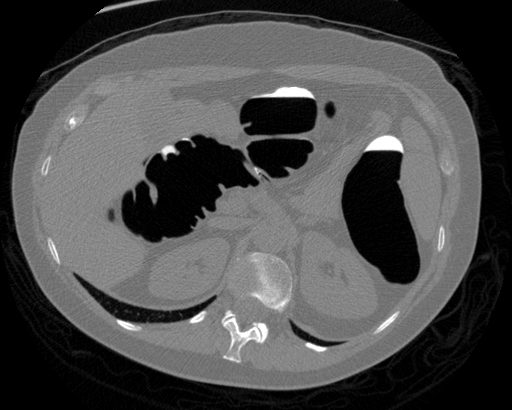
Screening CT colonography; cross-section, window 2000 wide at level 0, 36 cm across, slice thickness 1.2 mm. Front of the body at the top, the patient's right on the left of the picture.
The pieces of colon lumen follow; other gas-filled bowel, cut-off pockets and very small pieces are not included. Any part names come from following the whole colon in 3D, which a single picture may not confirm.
Positions are pixels; a box gives two corners and an outline is an SVG path.
Patient prone (face down): fluid settles along the anterior wall.
Level: about 13 cm above the iliac crests. The open lumen of the colon shows in 4 places.
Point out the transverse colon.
Transverse colon running into the right colic (hepatic) flexure, on the patient's right, outline M197 135L238 150L244 157L242 165L257 184L226 187L218 182L221 193L214 199V210L202 205L204 217L195 214V224L189 225L191 230L181 235H162L151 241L134 232L123 219L125 195L131 192L135 203L136 187L142 181L154 206L158 189L146 175L148 164L165 145L172 146L176 156L180 154L176 147L180 141L195 148L191 138Z, 4.0 cm wide, under 5% fluid, tagged bright, near 790 HU, up to 10 mm deep, fluid at x1=157 y1=145 x2=175 y2=158; near the midline, x1=240 y1=87 x2=315 y2=134, 3.2 cm wide, about 15% fluid, tagged (1090 HU), up to 9 mm deep, fluid at x1=249 y1=87 x2=313 y2=99; near the midline, x1=247 y1=139 x2=312 y2=176, 2.2 cm wide, filled with gas; left colic (splenic) flexure running into the transverse colon, on the patient's left, outline M382 135L395 137L402 148L395 181L419 260L415 277L405 283L388 280L359 252L342 206L349 173L367 146Z, 4.2 cm wide, about 5% fluid, tagged bright, near 1170 HU, up to 13 mm deep, fluid at x1=365 y1=135 x2=402 y2=153.